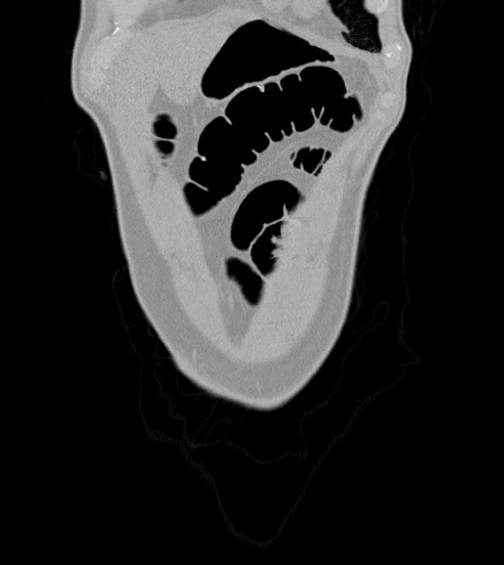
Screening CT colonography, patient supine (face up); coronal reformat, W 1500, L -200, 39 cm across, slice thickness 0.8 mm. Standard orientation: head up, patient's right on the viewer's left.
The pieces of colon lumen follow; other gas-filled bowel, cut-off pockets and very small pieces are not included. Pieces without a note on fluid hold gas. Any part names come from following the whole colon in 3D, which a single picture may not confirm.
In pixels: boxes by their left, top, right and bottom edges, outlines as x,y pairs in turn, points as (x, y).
3 separate pieces of colon lumen.
Hepatic flexure, on the patient's right, at (l=154, t=116, r=175, b=137): 1.4 cm wide. Transverse colon running into the hepatic flexure, on the patient's right, at (l=157, t=141, r=172, b=153): 0.9 cm wide. Transverse colon, across the midline, at outline (309,67,335,71,342,96,356,100,360,116,353,112,352,124,341,131,330,126,332,117,321,122,324,105,318,117,311,106,313,122,307,128,299,131,291,120,291,132,281,129,278,140,264,131,267,145,260,152,250,149,255,159,240,164,232,190,195,213,184,189,192,183,209,190,189,172,195,158,207,160,198,152,206,126,218,117,231,125,226,108,241,91,256,87,262,93,269,83,282,91,283,78,296,75,301,82,300,73): 3.5 cm wide.